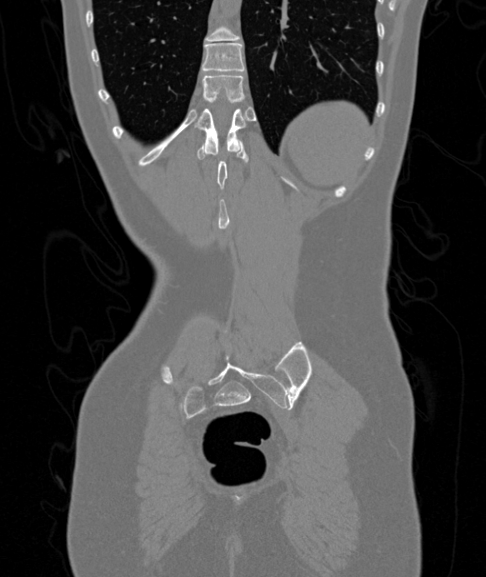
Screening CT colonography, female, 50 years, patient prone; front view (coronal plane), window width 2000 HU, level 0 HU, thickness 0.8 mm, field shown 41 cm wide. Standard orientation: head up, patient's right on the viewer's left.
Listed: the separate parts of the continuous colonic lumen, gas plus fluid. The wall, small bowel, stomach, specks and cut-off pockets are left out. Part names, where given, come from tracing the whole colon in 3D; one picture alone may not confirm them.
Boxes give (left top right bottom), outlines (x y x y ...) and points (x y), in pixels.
The open lumen of the colon shows in one place.
| Part | Side | Place | Width | Content |
| --- | --- | --- | --- | --- |
| colonic loop | near the midline | (203 412 269 485) | 3.3 cm | no fluid |